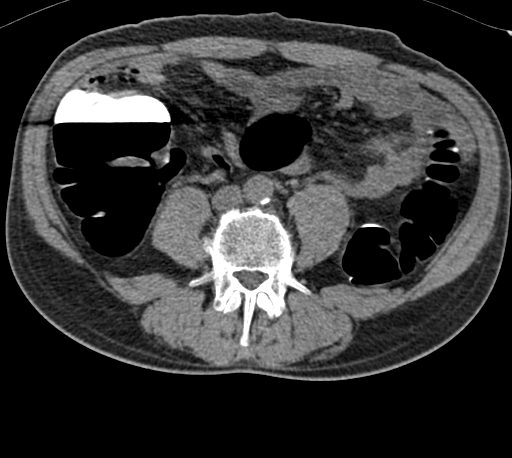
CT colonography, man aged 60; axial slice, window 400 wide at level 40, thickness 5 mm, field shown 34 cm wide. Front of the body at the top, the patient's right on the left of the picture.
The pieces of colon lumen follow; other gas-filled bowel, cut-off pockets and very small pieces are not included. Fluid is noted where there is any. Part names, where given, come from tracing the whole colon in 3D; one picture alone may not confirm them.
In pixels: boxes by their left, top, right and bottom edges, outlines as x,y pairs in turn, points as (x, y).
Position: prone (face down), as the fluid layers on the front side.
Level: about 1 cm above the iliac crests. Colon lumen: 7 pieces.
1. Cecum, on the patient's right: (l=55, t=91, r=168, b=165); 4.0 cm wide; fluid fills about 45%, contrast-tagged, about 780 HU, up to 23 mm deep, fluid at (l=56, t=91, r=167, b=125).
2. Cecum-ascending junction, on the patient's right: (l=57, t=171, r=157, b=253); 3.3 cm wide; gas, with bright residue at its wall.
3. Sigmoid colon, near the midline: (l=243, t=119, r=305, b=168); 3.0 cm wide.
4. Descending colon, on the patient's left: (l=344, t=228, r=394, b=282); 2.3 cm wide; gas-filled; some tagged residue lies along the wall.
5. Descending colon, on the patient's left: outline (412,197,422,198,431,207,445,207,451,215,448,228,442,233,439,241,429,231,424,231,425,236,432,244,432,249,423,256,413,249,410,250,410,254,407,251,405,230,408,226,417,225,417,220,405,212,407,203); 1.8 cm wide.
6. Sigmoid-descending junction, on the patient's left: (l=429, t=166, r=454, b=179); 0.9 cm wide.
7. Sigmoid colon, on the patient's left: (l=433, t=152, r=455, b=160); 0.5 cm wide.